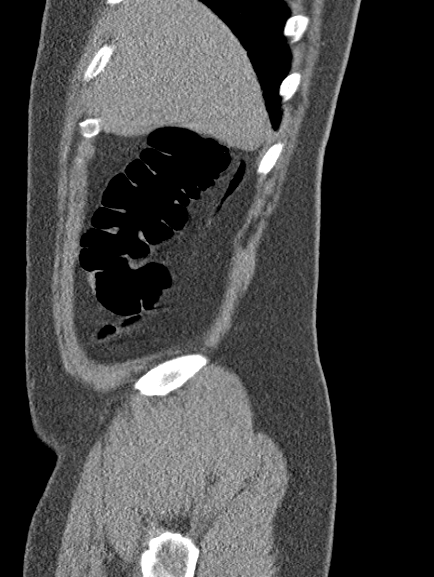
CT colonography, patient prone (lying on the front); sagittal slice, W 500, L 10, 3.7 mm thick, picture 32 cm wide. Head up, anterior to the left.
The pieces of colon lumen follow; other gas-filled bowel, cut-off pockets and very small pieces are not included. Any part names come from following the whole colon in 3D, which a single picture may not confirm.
Positions are pixels; a box gives two corners and an outline is an SVG path.
The plane lies 13 cm right of the midline. Colon lumen: one piece.
1. Stretch from the ascending colon to the cecum: outline M161 130L192 133L224 147L220 152L229 159L210 184L194 186L195 197L178 188L188 200L171 201L185 212L178 228L160 216L168 235L149 241L136 227L146 252L115 255L130 271L153 265L165 272V284L147 305L140 295L138 311L119 312L99 298L97 274L107 269L83 266L81 253L92 246L81 243L92 230L118 236L124 228L93 224L101 209L130 213L103 203L114 178L123 175L138 188L126 171L130 164L138 160L153 176L159 174L142 158L145 150L175 156L150 143Z; 3.2 cm wide; filled with gas.